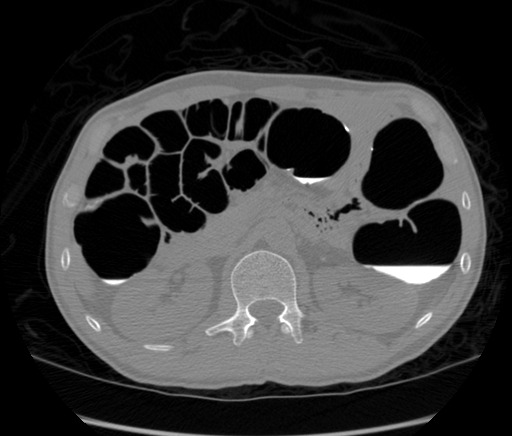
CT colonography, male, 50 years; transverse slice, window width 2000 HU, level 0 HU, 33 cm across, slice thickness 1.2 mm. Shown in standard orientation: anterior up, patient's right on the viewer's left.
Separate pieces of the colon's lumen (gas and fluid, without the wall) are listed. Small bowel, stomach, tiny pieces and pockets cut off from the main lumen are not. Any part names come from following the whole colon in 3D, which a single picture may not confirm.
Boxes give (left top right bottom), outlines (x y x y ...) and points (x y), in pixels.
Position: supine, as the fluid layers on the posterior side.
Height: about 11 cm above the iliac crests. Colon lumen: 4 pieces.
1. Ascending colon, on the patient's right: (74 194 159 284); 4.3 cm wide; a little fluid, tagged bright, near 740 HU, up to 5 mm deep, fluid at (102 277 128 284).
2. Transverse colon, on the patient's left: (267 108 349 183); 4.1 cm wide; 5% of it is fluid, contrast-tagged, about 1220 HU, up to 6 mm deep, fluid at (295 175 327 183).
3. Transverse colon, on the patient's left: (353 200 460 278); 3.2 cm wide; fluid fills about 15%, tagged bright, near 1140 HU, up to 10 mm deep, fluid at (367 263 449 278).
4. Descending colon, on the patient's left: (362 119 442 208); 4.4 cm wide; gas-filled, no fluid.
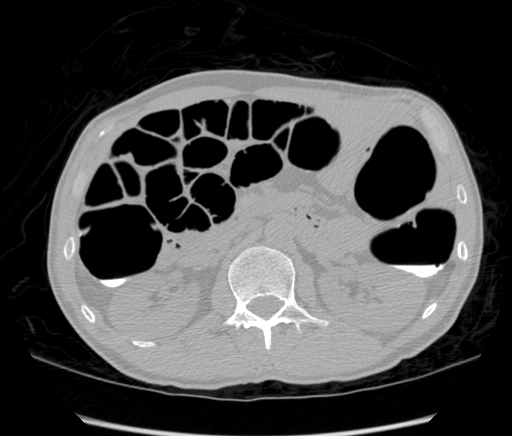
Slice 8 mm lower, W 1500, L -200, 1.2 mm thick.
The open lumen of the colon shows in 5 places.
1. Ascending colon, on the patient's right: (79 205 161 286); 4.3 cm wide; fluid fills about 5%, tagged bright, near 940 HU, up to 8 mm deep, fluid at (100 274 134 286).
2. Transverse colon, near the midline: (275 129 288 148); 0.7 cm wide; filled with gas.
3. Transverse colon, on the patient's left: (289 118 338 169); 2.9 cm wide; filled with gas.
4. Descending colon, on the patient's left: (355 126 435 219); 4.3 cm wide; gas only.
5. Transverse colon, on the patient's left: (371 210 455 276); 3.1 cm wide; 10% of it is fluid, tagged (1170 HU), up to 8 mm deep, fluid at (389 264 442 276).
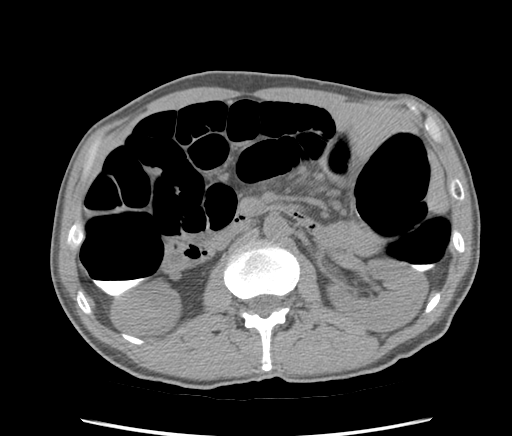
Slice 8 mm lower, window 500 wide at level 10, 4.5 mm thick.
Colon lumen: 3 pieces.
1. Ascending colon, on the patient's right: (81 213 162 293); 4.2 cm wide; about 10% fluid, tagged bright, near 760 HU, fluid at (95 276 145 293).
2. Descending colon, on the patient's left: (356 135 428 233); 4.0 cm wide; filled with gas.
3. Transverse colon, on the patient's left: outline (435 221 441 221 447 226 448 237 442 247 441 254 436 259 427 262 430 266 419 269 414 267 412 265 414 263 406 257 400 257 396 253 395 247 407 237 415 234 423 226); 2.1 cm wide; 5% of it is fluid, tagged (690 HU), up to 5 mm deep, fluid at (412 263 430 269).